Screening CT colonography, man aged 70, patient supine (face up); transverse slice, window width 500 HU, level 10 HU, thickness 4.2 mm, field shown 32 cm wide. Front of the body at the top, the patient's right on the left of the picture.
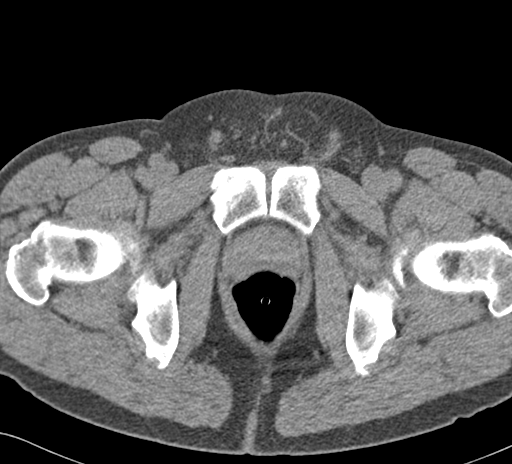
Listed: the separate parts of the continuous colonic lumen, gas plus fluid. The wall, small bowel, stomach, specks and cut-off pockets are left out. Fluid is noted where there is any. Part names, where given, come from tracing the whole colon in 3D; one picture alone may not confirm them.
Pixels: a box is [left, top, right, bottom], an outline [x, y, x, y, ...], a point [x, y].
Level: about 19 cm below the iliac crests. One piece of colon lumen.
1. Rectum, near the midline: [234, 275, 293, 336]; 3.2 cm wide.